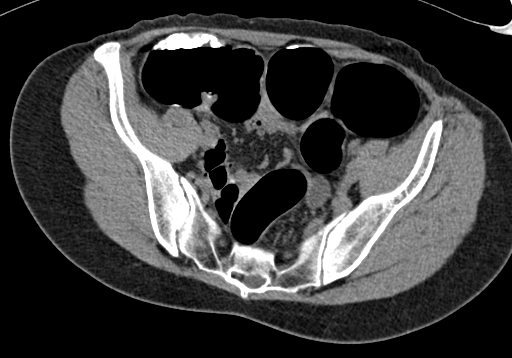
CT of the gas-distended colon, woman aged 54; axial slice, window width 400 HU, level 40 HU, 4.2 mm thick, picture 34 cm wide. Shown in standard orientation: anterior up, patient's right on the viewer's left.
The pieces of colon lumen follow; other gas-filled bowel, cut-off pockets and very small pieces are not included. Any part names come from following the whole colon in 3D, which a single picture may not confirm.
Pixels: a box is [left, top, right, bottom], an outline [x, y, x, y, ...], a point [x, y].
Patient prone: fluid settles along the front wall.
The slice lies about 8 cm below the iliac crests. Colon lumen: 5 pieces.
1. Cecum near the ascending colon, on the patient's right: [143, 34, 262, 118]; 3.9 cm wide; fluid fills about 15%, tagged (940 HU), up to 12 mm deep, fluid at [154, 34, 224, 51].
2. Sigmoid colon near the rectum, near the midline: outline [280, 171, 293, 171, 303, 178, 302, 194, 293, 204, 272, 218, 254, 238, 240, 238, 233, 230, 236, 208, 263, 178]; 2.5 cm wide; gas-filled, no fluid.
3. Transverse colon, near the midline: [267, 49, 331, 117]; 3.9 cm wide; gas-filled, no fluid.
4. Sigmoid colon, on the patient's left: [301, 120, 342, 170]; 2.5 cm wide; gas-filled, no fluid.
5. Transverse colon, on the patient's left: [333, 64, 417, 134]; 4.6 cm wide; filled with gas.
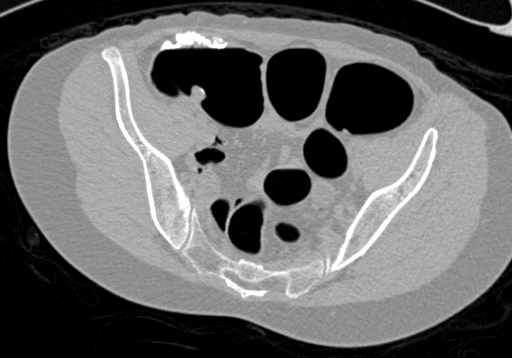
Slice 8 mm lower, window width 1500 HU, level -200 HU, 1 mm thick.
7 separate pieces of colon lumen.
1. Cecum, on the patient's right: [152, 32, 262, 126]; 3.8 cm wide; about 10% fluid, tagged bright, near 900 HU, up to 13 mm deep, fluid at [161, 32, 233, 51].
2. Rectosigmoid region, near the midline: [229, 204, 262, 252]; 2.0 cm wide; no fluid.
3. Sigmoid colon, near the midline: [264, 170, 310, 204]; 2.3 cm wide; gas only.
4. Transverse colon, on the patient's left: [267, 49, 325, 120]; 3.8 cm wide; gas only.
5. Sigmoid colon, near the midline: [276, 224, 298, 240]; 1.0 cm wide; gas-filled, no fluid.
6. Sigmoid colon, on the patient's left: [304, 129, 346, 177]; 2.5 cm wide; no fluid.
7. Transverse colon, on the patient's left: [326, 63, 412, 133]; 4.5 cm wide; gas only.
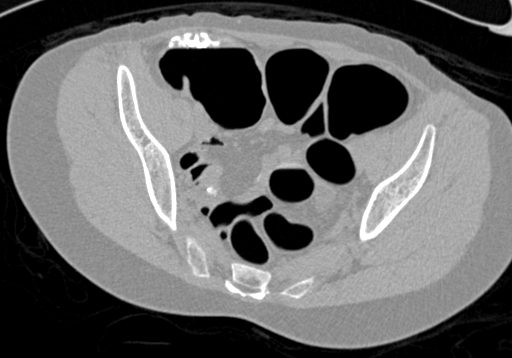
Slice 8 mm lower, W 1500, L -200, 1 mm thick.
The open lumen of the colon shows in 8 places.
1. Cecum, near the midline: [160, 33, 265, 128]; 4.4 cm wide; 15% of it is fluid, tagged bright, near 650 HU, up to 12 mm deep, fluid at [167, 33, 238, 50].
2. Rectosigmoid region, near the midline: outline [242, 221, 245, 221, 250, 225, 265, 247, 267, 253, 265, 261, 260, 263, 250, 261, 240, 255, 233, 246, 231, 238, 233, 229, 235, 225]; 1.6 cm wide; no fluid.
3. Sigmoid colon, on the patient's left: outline [270, 214, 279, 215, 292, 225, 295, 224, 308, 228, 311, 231, 311, 239, 306, 245, 299, 248, 293, 249, 279, 246, 265, 229, 264, 221]; 1.6 cm wide; filled with gas.
4. Transverse colon, on the patient's left: [266, 49, 328, 123]; 3.7 cm wide; gas only.
5. Sigmoid colon, on the patient's left: [270, 163, 312, 201]; 2.2 cm wide; fluid fills about 10%, up to 5 mm deep, fluid at [284, 163, 301, 169].
6. Transverse colon, on the patient's left: outline [321, 104, 323, 131, 314, 135, 311, 135, 306, 131, 303, 132, 302, 127, 304, 123]; 1.2 cm wide; gas-filled, no fluid.
7. Sigmoid colon, on the patient's left: [307, 139, 354, 183]; 2.4 cm wide; filled with gas.
8. Transverse colon, on the patient's left: [328, 65, 407, 139]; 4.3 cm wide; gas only.